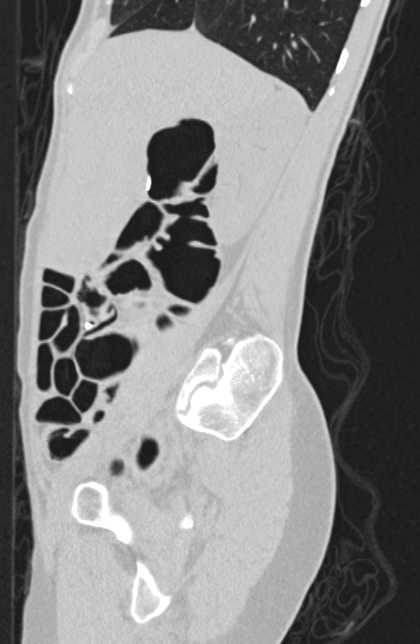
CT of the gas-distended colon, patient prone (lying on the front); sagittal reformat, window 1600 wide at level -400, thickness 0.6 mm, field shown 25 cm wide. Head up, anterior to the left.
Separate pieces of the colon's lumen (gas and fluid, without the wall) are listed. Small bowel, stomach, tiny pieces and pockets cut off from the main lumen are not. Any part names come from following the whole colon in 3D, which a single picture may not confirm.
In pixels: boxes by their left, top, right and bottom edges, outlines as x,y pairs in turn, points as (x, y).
The plane lies 6 cm right of the midline. The open lumen of the colon shows in 4 places.
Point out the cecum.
(l=76, t=335, r=132, b=377), 2.3 cm wide, gas only.
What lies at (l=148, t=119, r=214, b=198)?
Right colic (hepatic) flexure, 3.1 cm wide, gas, with bright residue at its wall.
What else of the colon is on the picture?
Ascending colon near the cecum, outline (200,197,199,203,205,206,207,216,194,213,189,218,205,222,215,243,200,240,186,243,191,248,212,249,219,265,212,285,203,297,192,302,168,290,149,253,152,248,162,250,157,239,169,241,171,236,167,229,181,216,168,211,166,204,177,206), 3.0 cm wide, filled with gas.
Right colic (hepatic) flexure running into the ascending colon, (l=194, t=166, r=216, b=193), 0.8 cm wide, no fluid.